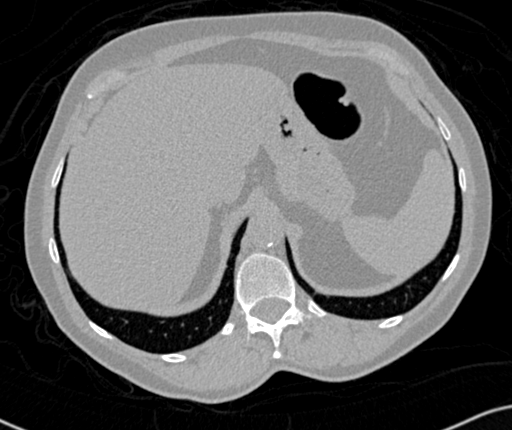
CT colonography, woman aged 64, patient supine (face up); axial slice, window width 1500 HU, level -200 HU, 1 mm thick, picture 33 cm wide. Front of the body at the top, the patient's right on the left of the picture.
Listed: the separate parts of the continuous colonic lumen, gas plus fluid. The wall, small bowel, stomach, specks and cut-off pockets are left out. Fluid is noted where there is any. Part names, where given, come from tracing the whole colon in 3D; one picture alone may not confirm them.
Boxes give (left top right bottom), outlines (x y x y ...) and points (x y), in pixels.
Height: about 13 cm above the iliac crests. One piece of colon lumen.
| Part | Side | Place | Width |
| --- | --- | --- | --- |
| colon | on the patient's left | outline (303 74 335 81 343 87 344 92 337 101 344 107 352 105 359 117 358 125 352 133 343 138 330 137 322 133 307 117 296 100 294 90 295 81) | 2.5 cm |